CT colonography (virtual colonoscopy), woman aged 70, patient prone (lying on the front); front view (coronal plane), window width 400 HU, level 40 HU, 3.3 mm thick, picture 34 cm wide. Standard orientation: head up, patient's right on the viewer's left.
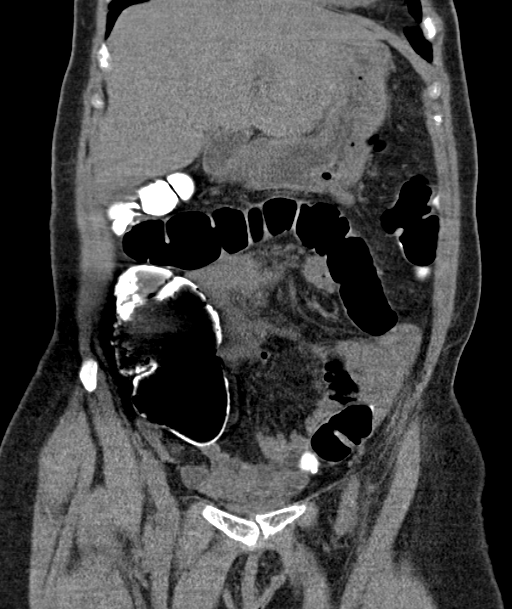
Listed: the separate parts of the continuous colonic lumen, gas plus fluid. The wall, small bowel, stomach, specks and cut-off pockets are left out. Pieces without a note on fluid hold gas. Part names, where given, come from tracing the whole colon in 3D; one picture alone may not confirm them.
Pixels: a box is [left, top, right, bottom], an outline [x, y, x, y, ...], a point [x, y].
10 separate pieces of colon lumen.
1. Transverse colon, on the patient's right: outline [173, 175, 183, 175, 191, 181, 192, 190, 187, 197, 179, 197, 172, 208, 161, 211, 156, 211, 145, 204, 138, 208, 129, 207, 128, 209, 133, 213, 129, 223, 122, 231, 114, 229, 115, 220, 110, 213, 111, 209, 131, 202, 140, 203, 139, 192, 143, 188, 159, 181, 167, 182, 169, 177]; 1.8 cm wide; fluid-filled, almost no gas, tagged (940 HU).
2. Cecum near the ascending colon, on the patient's right: [112, 265, 227, 444]; 5.7 cm wide; both gas and fluid.
3. Transverse colon, on the patient's right: outline [226, 209, 242, 216, 245, 245, 229, 251, 219, 234, 218, 254, 207, 263, 185, 268, 175, 264, 173, 259, 156, 263, 149, 254, 140, 260, 126, 251, 127, 233, 144, 222, 159, 222, 162, 241, 170, 246, 168, 224, 176, 216, 202, 214, 209, 228, 215, 230, 218, 228, 215, 214]; 2.9 cm wide.
4. Transverse colon, near the midline: [249, 210, 260, 237]; 0.6 cm wide.
5. Transverse colon, near the midline: [265, 199, 294, 230]; 1.8 cm wide.
6. Transverse colon, on the patient's left: outline [318, 204, 333, 208, 337, 212, 335, 217, 346, 221, 347, 229, 342, 235, 346, 241, 354, 238, 363, 244, 381, 296, 395, 316, 386, 330, 374, 333, 358, 325, 341, 292, 349, 278, 335, 280, 328, 263, 329, 253, 318, 252, 316, 246, 308, 245, 300, 236, 298, 221, 303, 207, 311, 209]; 2.6 cm wide.
7. Sigmoid colon, on the patient's left: [303, 457, 316, 472]; 0.6 cm wide; fluid-filled, almost no gas, contrast-tagged, about 770 HU.
8. Sigmoid colon, on the patient's left: outline [324, 425, 327, 425, 329, 427, 330, 434, 340, 444, 349, 450, 344, 456, 339, 457, 336, 460, 320, 454, 312, 444, 314, 435]; 1.4 cm wide.
9. Sigmoid colon, on the patient's left: outline [353, 406, 365, 407, 369, 412, 370, 417, 368, 427, 369, 431, 366, 434, 356, 436, 355, 438, 358, 443, 356, 443, 348, 434, 342, 431, 341, 428, 336, 426, 331, 421, 333, 417, 340, 415, 347, 408]; 1.9 cm wide.
10. Transverse colon, on the patient's left: outline [407, 184, 413, 187, 426, 187, 428, 190, 423, 204, 428, 211, 418, 216, 421, 221, 432, 216, 435, 218, 432, 259, 428, 263, 415, 263, 408, 257, 401, 238, 407, 230, 405, 226, 394, 223, 390, 230, 383, 219, 385, 215, 394, 211, 403, 187]; 2.0 cm wide.